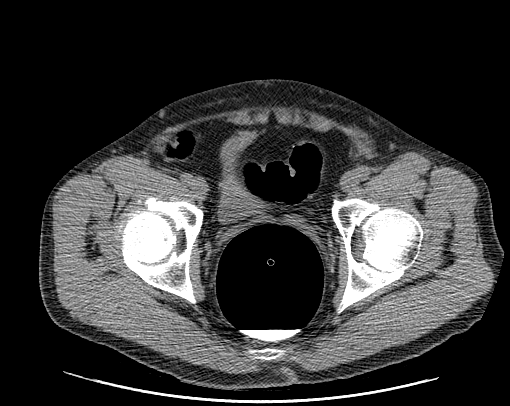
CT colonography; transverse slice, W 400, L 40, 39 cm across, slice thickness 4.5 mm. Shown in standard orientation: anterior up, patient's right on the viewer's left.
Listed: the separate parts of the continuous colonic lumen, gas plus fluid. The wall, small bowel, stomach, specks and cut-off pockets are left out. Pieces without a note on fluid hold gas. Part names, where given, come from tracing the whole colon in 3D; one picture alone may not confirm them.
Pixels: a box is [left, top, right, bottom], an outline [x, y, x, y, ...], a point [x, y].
Position: supine (lying on the back), as the fluid layers on the back side.
The slice lies about 15 cm below the top of the iliac crests. 2 separate pieces of colon lumen.
1. Rectum, across the midline: [217, 225, 322, 340]; 8.1 cm wide; fluid fills about 5%, contrast-tagged, about 940 HU, up to 11 mm deep, fluid at [239, 327, 299, 340].
2. Sigmoid colon, near the midline: outline [304, 145, 314, 147, 320, 156, 315, 183, 305, 195, 296, 200, 268, 198, 254, 188, 248, 177, 249, 170, 253, 167, 265, 173, 268, 165, 280, 162, 287, 167, 288, 175, 294, 178, 297, 169, 290, 162, 290, 158, 296, 147]; 2.3 cm wide.
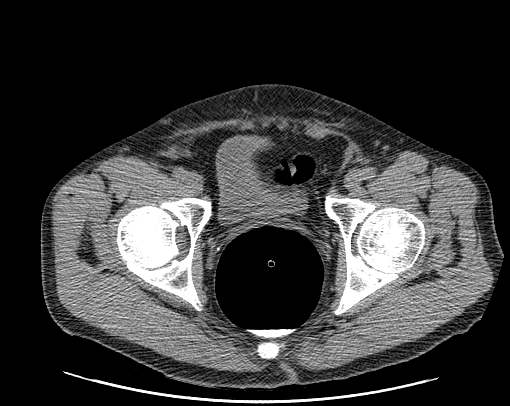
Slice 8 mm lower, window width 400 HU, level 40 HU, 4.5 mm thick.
The open lumen of the colon shows in 2 places.
1. Rectum, across the midline: [216, 228, 322, 335]; 8.0 cm wide; a little fluid, tagged (860 HU), up to 7 mm deep, fluid at [245, 327, 294, 335].
2. Sigmoid colon, on the patient's left: outline [300, 158, 306, 159, 311, 163, 310, 174, 305, 179, 299, 181, 294, 179, 288, 180, 283, 175, 286, 169, 288, 171, 290, 178, 293, 179, 298, 170, 298, 166, 295, 160]; 1.1 cm wide.
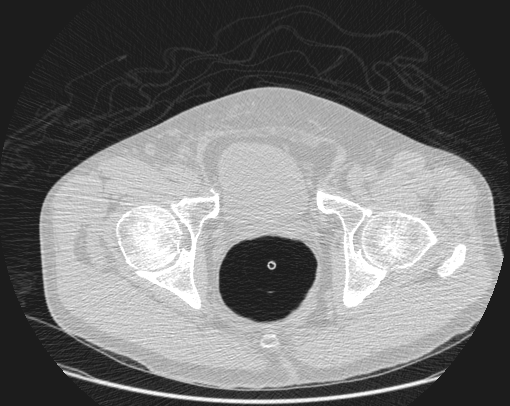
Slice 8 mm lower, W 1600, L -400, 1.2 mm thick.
Colon lumen: one piece.
1. Rectum, across the midline: [220, 236, 316, 321]; 6.3 cm wide.